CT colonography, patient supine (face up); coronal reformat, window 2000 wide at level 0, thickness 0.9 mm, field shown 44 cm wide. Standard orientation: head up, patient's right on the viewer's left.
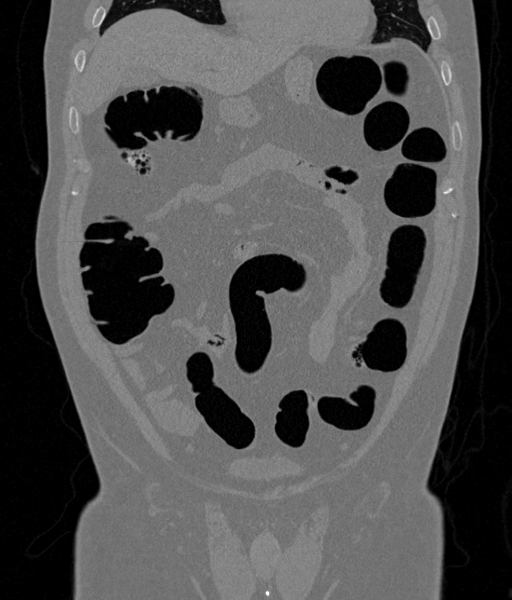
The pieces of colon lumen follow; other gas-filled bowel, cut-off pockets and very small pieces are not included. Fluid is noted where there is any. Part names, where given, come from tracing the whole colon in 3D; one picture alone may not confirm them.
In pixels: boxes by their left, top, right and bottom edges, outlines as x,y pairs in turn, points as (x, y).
13 separate pieces of colon lumen.
1. Cecum near the ascending colon, on the patient's right: (l=80, t=222, r=173, b=343); 4.5 cm wide.
2. Hepatic flexure, on the patient's right: (l=105, t=87, r=201, b=148); 3.6 cm wide.
3. Sigmoid colon, on the patient's right: outline (196,353,204,353,209,359,212,385,221,389,251,421,253,437,247,445,237,448,226,442,212,429,197,408,196,397,200,392,193,389,187,375,187,362); 2.9 cm wide.
4. Sigmoid colon, near the midline: outline (269,254,281,254,302,266,304,279,294,290,281,286,272,292,255,291,263,299,270,345,259,367,248,372,236,357,237,332,230,305,230,284,237,269,246,261); 3.2 cm wide.
5. Sigmoid colon, on the patient's left: (l=275, t=390, r=308, b=446); 2.7 cm wide.
6. Splenic flexure running into the transverse colon, on the patient's left: (l=316, t=56, r=380, b=114); 4.5 cm wide.
7. Sigmoid colon, on the patient's left: (l=318, t=386, r=374, b=429); 2.3 cm wide.
8. Sigmoid-descending junction, on the patient's left: (l=357, t=320, r=405, b=371); 3.6 cm wide.
9. Descending colon, on the patient's left: (l=364, t=102, r=408, b=150); 3.5 cm wide.
10. Descending colon, on the patient's left: (l=381, t=225, r=424, b=306); 3.0 cm wide.
11. Splenic flexure, on the patient's left: (l=384, t=62, r=407, b=93); 1.9 cm wide.
12. Descending colon, on the patient's left: (l=384, t=164, r=435, b=216); 4.1 cm wide.
13. Descending colon, on the patient's left: (l=402, t=128, r=445, b=161); 2.7 cm wide.